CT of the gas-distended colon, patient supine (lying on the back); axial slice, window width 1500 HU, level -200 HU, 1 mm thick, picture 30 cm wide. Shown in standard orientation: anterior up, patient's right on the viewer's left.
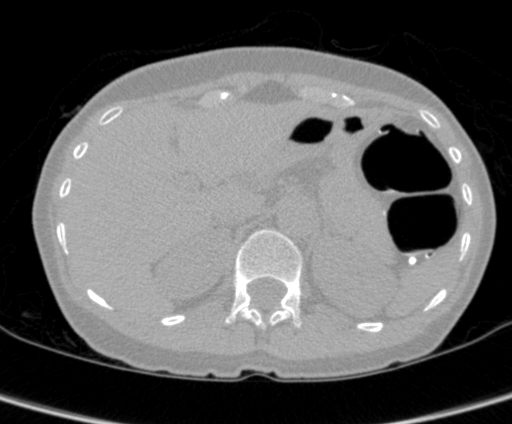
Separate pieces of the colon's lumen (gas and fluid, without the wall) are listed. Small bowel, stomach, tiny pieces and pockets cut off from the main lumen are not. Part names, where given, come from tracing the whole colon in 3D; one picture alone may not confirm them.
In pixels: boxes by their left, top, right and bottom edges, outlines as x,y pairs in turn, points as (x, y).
Level: about 15 cm above the iliac crests. The open lumen of the colon shows in 2 places.
1. Left colic (splenic) flexure, on the patient's left: (l=362, t=125, r=450, b=191); 3.3 cm wide; filled with gas.
2. Descending colon near the left colic (splenic) flexure, on the patient's left: (l=388, t=195, r=455, b=250); 3.0 cm wide; filled with gas.
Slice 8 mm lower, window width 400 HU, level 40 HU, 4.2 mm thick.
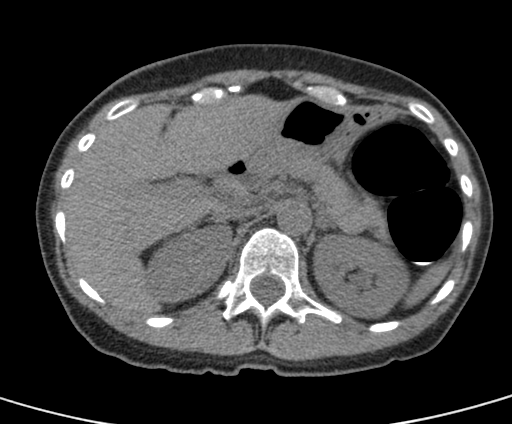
The open lumen of the colon shows in 2 places.
1. Transverse colon near the left colic (splenic) flexure, on the patient's left: (l=354, t=127, r=447, b=193); 3.8 cm wide; filled with gas.
2. Descending colon near the left colic (splenic) flexure, on the patient's left: (l=389, t=190, r=459, b=259); 3.6 cm wide; gas only.
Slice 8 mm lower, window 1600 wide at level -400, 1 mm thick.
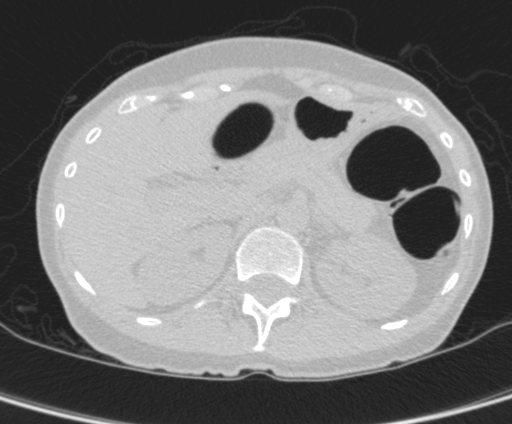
3 separate pieces of colon lumen.
1. Hepatic flexure, near the midline: (l=214, t=104, r=271, b=157); 2.4 cm wide; filled with gas.
2. Transverse colon near the left colic (splenic) flexure, on the patient's left: (l=347, t=127, r=439, b=199); 3.7 cm wide; filled with gas.
3. Descending colon, on the patient's left: (l=393, t=187, r=458, b=258); 3.2 cm wide; no fluid.